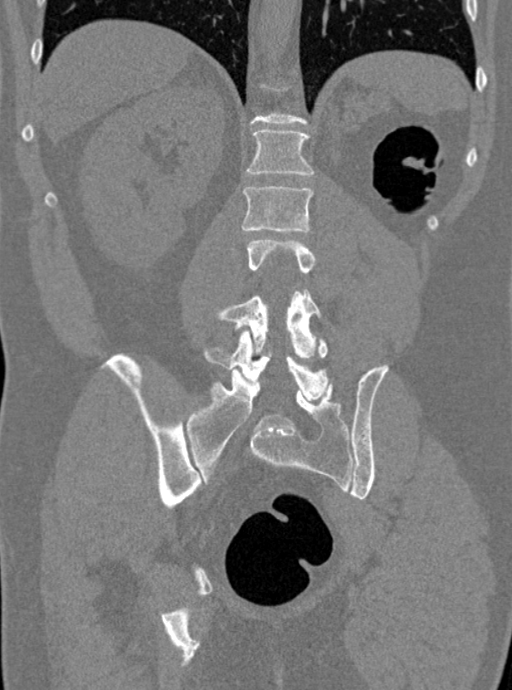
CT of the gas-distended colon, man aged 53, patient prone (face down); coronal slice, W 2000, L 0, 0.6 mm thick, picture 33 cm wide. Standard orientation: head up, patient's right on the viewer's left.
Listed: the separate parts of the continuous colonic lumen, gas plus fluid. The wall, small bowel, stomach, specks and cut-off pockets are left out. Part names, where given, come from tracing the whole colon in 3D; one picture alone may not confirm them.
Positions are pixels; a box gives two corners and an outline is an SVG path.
Colon lumen: 2 pieces.
Rectum near the sigmoid colon, near the midline, at x1=226 y1=495 x2=331 y2=605: 4.6 cm wide, no fluid. Descending colon, on the patient's left, at x1=374 y1=126 x2=437 y2=211: 2.4 cm wide, gas only.